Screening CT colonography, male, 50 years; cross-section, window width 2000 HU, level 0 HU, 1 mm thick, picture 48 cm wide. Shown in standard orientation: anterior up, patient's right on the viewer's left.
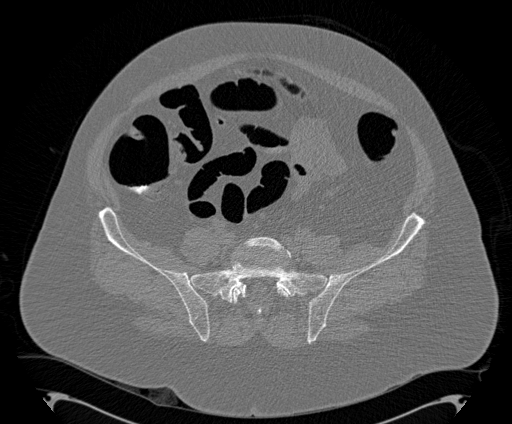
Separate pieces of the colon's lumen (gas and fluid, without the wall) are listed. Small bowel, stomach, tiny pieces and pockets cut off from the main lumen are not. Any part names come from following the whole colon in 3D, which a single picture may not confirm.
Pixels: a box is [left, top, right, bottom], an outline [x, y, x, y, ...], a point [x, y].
Patient supine (face up): fluid settles along the back wall.
The slice lies about 5 cm below the iliac crests. Colon lumen: 3 pieces.
1. Upper cecum or lowest ascending colon, on the patient's right: [109, 115, 168, 192]; 4.5 cm wide; about 5% fluid, contrast-tagged, about 660 HU, up to 10 mm deep, fluid at [126, 182, 152, 192].
2. Sigmoid colon, near the midline: [211, 79, 275, 109]; 2.6 cm wide; gas only.
3. Sigmoid-descending junction, on the patient's left: [358, 112, 396, 160]; 3.1 cm wide; filled with gas.